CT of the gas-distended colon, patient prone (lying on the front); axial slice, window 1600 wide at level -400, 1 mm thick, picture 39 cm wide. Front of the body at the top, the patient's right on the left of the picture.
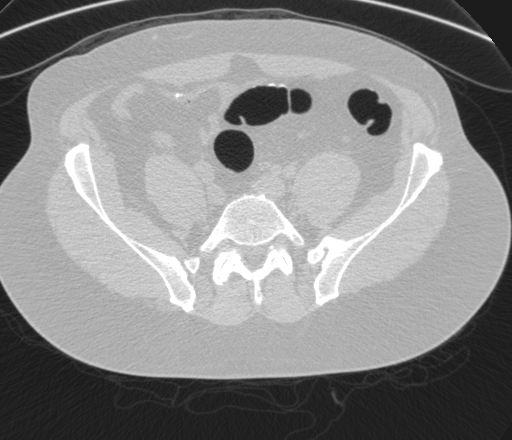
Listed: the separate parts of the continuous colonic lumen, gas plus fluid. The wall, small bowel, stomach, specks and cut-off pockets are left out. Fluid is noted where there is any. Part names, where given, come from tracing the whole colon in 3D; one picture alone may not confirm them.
Pixels: a box is [left, top, right, bottom], an outline [x, y, x, y, ...], a point [x, y].
Level: about 4 cm below the top of the iliac crests. The open lumen of the colon shows in 4 places.
Loop of colon, near the midline, at [215, 131, 252, 170]: 2.7 cm wide. Loop of colon, near the midline, at [225, 87, 287, 124]: 2.7 cm wide. Loop of colon, on the patient's left, at [291, 90, 310, 111]: 1.3 cm wide. Loop of colon, on the patient's left, at outline [361, 90, 375, 93, 376, 102, 382, 105, 385, 104, 390, 111, 388, 124, 385, 130, 380, 133, 371, 133, 368, 130, 375, 122, 374, 118, 367, 118, 362, 123, 358, 121, 351, 112, 349, 100, 354, 93]: 2.1 cm wide.